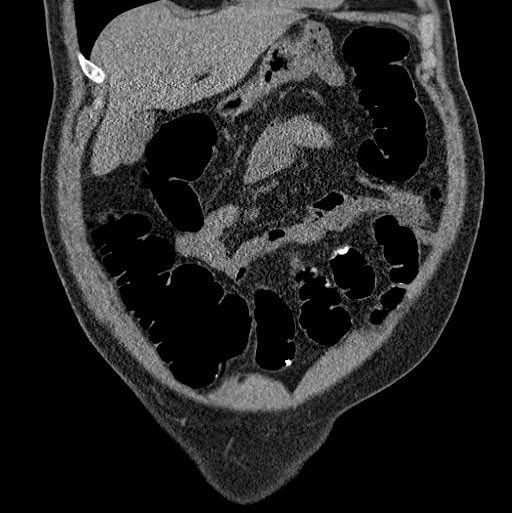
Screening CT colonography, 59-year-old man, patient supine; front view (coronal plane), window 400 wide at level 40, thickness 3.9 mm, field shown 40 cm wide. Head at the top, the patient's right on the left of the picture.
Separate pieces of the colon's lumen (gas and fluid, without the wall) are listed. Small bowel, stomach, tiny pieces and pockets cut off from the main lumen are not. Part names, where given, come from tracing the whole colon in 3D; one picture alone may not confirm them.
Boxes give (left top right bottom), outlines (x y x y ...) and points (x y), in pixels.
The open lumen of the colon shows in 8 places.
1. Ascending colon near the cecum, on the patient's right: outline (127 217 146 224 135 242 155 239 170 248 170 265 154 273 168 273 165 289 178 268 194 265 221 289 218 307 229 295 244 302 244 346 216 362 212 380 195 385 179 378 175 359 159 349 164 340 153 338 157 318 145 326 124 298 122 288 133 281 120 280 129 268 115 273 106 257 116 250 105 251 110 241 99 245 95 234); 5.3 cm wide; no fluid.
2. Transverse colon near the right colic (hepatic) flexure, on the patient's right: outline (190 115 206 119 214 130 214 139 208 142 209 158 196 177 174 173 161 179 164 183 185 183 195 197 200 223 195 228 182 229 165 214 155 196 148 169 153 161 146 151 163 125); 4.2 cm wide; gas only.
3. Sigmoid colon, near the midline: (256 294 293 367); 2.7 cm wide; no fluid.
4. Sigmoid colon, on the patient's left: outline (313 280 321 280 322 288 333 291 337 297 335 302 326 304 325 308 330 312 342 309 349 318 346 330 330 343 323 343 311 337 308 328 300 321 304 311 303 305 311 300 310 296 302 297 301 290); 2.5 cm wide; no fluid.
5. Sigmoid colon, on the patient's left: (333 251 373 296); 2.1 cm wide; gas-filled; some tagged residue lies along the wall.
6. Left colic (splenic) flexure running into the transverse colon, on the patient's left: outline (365 28 391 32 407 43 402 57 389 59 374 70 401 68 413 90 411 101 418 106 423 119 425 154 415 171 402 179 382 177 360 162 360 148 369 141 384 161 391 158 375 135 389 127 375 125 376 118 370 112 380 105 366 105 362 101 363 89 356 83 356 67 344 54 347 39); 3.2 cm wide; no fluid.
7. Sigmoid colon, on the patient's left: outline (385 217 391 218 396 228 409 230 415 242 417 254 415 268 407 281 394 281 392 279 391 271 403 269 405 263 399 261 391 263 385 255 386 244 379 241 377 236 378 224); 2.3 cm wide; gas-filled, no fluid.
8. Sigmoid colon, on the patient's left: (383 291 398 303); 0.6 cm wide; gas-filled, no fluid.